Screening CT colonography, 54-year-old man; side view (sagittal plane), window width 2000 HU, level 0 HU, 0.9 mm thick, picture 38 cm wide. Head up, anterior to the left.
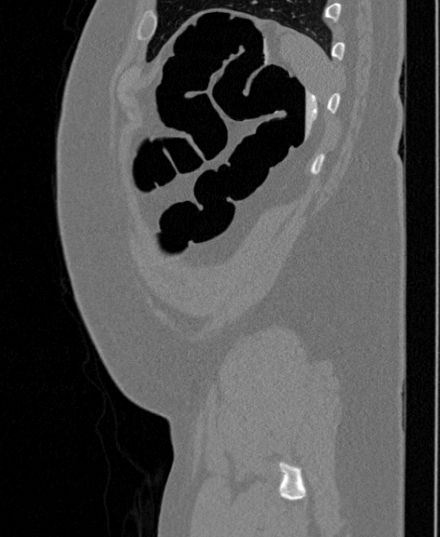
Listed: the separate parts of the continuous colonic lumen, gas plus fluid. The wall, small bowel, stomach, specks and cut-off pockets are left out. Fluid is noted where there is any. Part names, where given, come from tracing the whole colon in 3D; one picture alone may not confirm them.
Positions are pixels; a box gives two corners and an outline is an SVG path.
Position: supine, as the fluid layers on the posterior side.
The plane lies 12 cm left of the midline. Colon lumen: 2 pieces.
1. Transverse colon: outline M173 138L184 139L202 162L193 170L180 172L170 153L163 146L162 153L174 169V176L162 185L154 180L155 186L148 191L140 189L134 178L133 167L141 145L146 140L152 142Z; 2.8 cm wide.
2. Stretch from the descending colon to the transverse colon: outline M213 12L250 20L265 39L267 61L246 78L245 97L254 78L275 65L314 95L317 113L307 137L290 144L252 192L225 197L234 210L223 231L203 241L189 239L170 252L159 240L163 213L186 201L201 211L194 193L198 178L229 167L246 137L287 115L276 109L234 119L215 100L214 86L246 49L240 44L209 75L205 89L183 94L185 99L207 96L226 128L223 148L206 159L190 133L166 126L156 96L163 68L175 55L177 38Z; 4.2 cm wide; under 5% fluid, tagged (420 HU), up to 12 mm deep, fluid at x1=262 y1=39 x2=267 y2=63 and x1=304 y1=88 x2=317 y2=138.